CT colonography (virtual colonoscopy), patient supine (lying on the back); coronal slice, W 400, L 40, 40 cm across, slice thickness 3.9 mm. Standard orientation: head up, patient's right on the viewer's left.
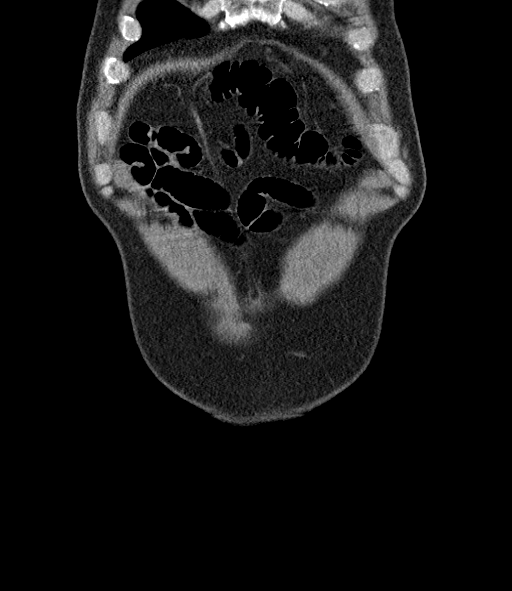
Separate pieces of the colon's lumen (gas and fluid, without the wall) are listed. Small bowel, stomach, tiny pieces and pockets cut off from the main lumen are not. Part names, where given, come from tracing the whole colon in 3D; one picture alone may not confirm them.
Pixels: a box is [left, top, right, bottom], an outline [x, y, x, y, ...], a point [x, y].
2 separate pieces of colon lumen.
1. Transverse colon, near the midline: outline [244, 62, 269, 74, 261, 86, 267, 91, 277, 80, 291, 89, 294, 104, 285, 111, 294, 110, 296, 117, 286, 124, 299, 121, 303, 127, 291, 142, 296, 145, 291, 154, 275, 148, 274, 133, 263, 135, 265, 114, 258, 103, 249, 110, 237, 84, 233, 89, 229, 85, 226, 93, 221, 86, 216, 91, 219, 71, 226, 67, 228, 77, 235, 64, 238, 77]; 2.1 cm wide; filled with gas.
2. Transverse colon, on the patient's left: [298, 133, 326, 159]; 1.8 cm wide; gas only.